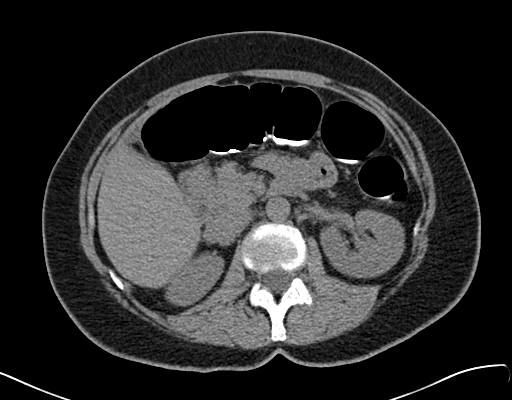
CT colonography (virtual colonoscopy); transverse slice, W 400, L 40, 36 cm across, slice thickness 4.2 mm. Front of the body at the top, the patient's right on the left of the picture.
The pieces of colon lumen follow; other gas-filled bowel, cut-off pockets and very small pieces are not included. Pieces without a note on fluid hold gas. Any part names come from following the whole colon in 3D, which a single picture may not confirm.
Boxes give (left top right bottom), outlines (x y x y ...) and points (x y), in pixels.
Position: supine (face up), as the fluid layers on the posterior side.
Height: about 9 cm above the top of the iliac crests. 3 separate pieces of colon lumen.
1. Colonic loop, on the patient's right: (143 84 319 159); 4.4 cm wide; a little fluid, tagged bright, near 830 HU, fluid at (267 132 306 144).
2. Colonic loop, on the patient's left: (322 102 382 163); 3.6 cm wide; 5% of it is fluid, tagged bright, near 470 HU, up to 6 mm deep, fluid at (339 155 357 163).
3. Colonic loop, on the patient's left: (359 157 401 195); 2.4 cm wide.